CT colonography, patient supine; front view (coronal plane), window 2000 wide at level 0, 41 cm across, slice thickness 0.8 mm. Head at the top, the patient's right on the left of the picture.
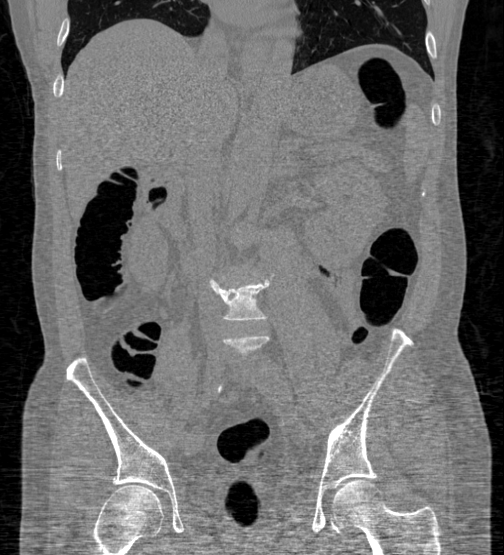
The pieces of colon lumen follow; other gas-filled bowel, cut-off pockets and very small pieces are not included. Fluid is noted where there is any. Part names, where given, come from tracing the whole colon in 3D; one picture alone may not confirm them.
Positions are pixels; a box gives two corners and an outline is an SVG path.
The open lumen of the colon shows in 6 places.
| Part | Side | Place | Width |
| --- | --- | --- | --- |
| colonic loop | on the patient's right | outline M114 173L136 185L132 215L124 221L127 229L119 236L120 249L116 252L120 258L110 264L112 267L120 264L116 272L121 282L112 294L88 299L77 277L76 238L87 205L99 194V185L104 181L124 183L111 177Z | 3.5 cm |
| colonic loop | on the patient's right | x1=122 y1=169 x2=136 y2=177 | 0.6 cm |
| colonic loop | near the midline | outline M253 419H258L266 424L268 427L267 436L248 447L238 461H231L221 455L217 444L222 432Z | 2.4 cm |
| rectum | near the midline | x1=226 y1=483 x2=257 y2=524 | 1.8 cm |
| colonic loop | on the patient's left | x1=359 y1=59 x2=404 y2=126 | 3.0 cm |
| colonic loop | on the patient's left | x1=360 y1=229 x2=416 y2=325 | 3.4 cm |